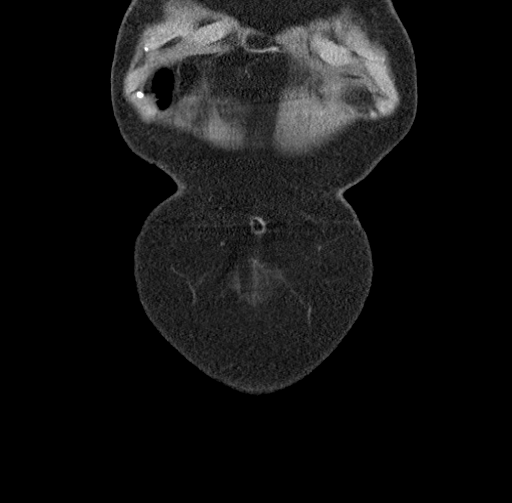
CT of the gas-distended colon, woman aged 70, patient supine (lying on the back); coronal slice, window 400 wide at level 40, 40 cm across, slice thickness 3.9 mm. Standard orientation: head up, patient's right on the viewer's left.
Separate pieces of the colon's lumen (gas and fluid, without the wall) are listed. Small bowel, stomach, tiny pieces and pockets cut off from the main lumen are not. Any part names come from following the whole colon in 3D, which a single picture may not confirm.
Boxes give (left top right bottom), outlines (x y x y ...) and points (x y), in pixels.
The open lumen of the colon shows in one place.
| Part | Side | Place | Width | Content |
| --- | --- | --- | --- | --- |
| loop of colon | on the patient's right | (159 75 167 87) | 0.6 cm | gas-filled, no fluid |